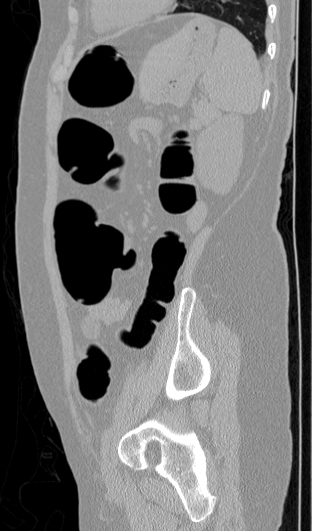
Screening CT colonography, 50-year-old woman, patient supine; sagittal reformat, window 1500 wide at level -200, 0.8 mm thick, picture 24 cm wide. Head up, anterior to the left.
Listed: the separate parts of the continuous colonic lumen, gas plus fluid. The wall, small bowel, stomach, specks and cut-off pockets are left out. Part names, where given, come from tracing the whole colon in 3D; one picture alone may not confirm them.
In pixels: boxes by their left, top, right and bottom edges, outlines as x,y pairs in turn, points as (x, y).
The plane lies 7 cm left of the midline. 7 separate pieces of colon lumen.
1. Transverse colon: outline (71,200,93,210,96,227,107,225,122,234,123,256,130,250,135,254,128,268,112,269,109,289,95,303,75,299,64,285,59,267,55,211,59,204); 4.6 cm wide; no fluid.
2. Transverse colon: (l=58, t=119, r=122, b=183); 3.6 cm wide; gas-filled, no fluid.
3. Transverse colon: (l=69, t=46, r=133, b=106); 4.0 cm wide; no fluid.
4. Sigmoid colon near the descending colon: (l=77, t=346, r=109, b=399); 2.3 cm wide; filled with gas.
5. Descending colon near the sigmoid colon: outline (166,232,176,235,185,250,172,281,173,296,167,302,154,300,164,308,164,315,159,320,150,319,154,328,144,345,131,346,124,342,122,335,124,331,131,332,136,315,146,298,153,269,152,251,156,242,168,235); 2.5 cm wide; no fluid.
6. Descending colon: (l=159, t=183, r=195, b=213); 2.3 cm wide; gas-filled, no fluid.
7. Descending colon: (l=161, t=145, r=192, b=177); 2.3 cm wide; no fluid.